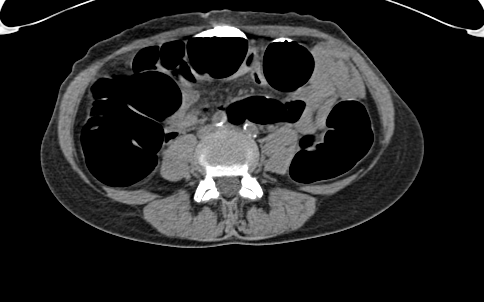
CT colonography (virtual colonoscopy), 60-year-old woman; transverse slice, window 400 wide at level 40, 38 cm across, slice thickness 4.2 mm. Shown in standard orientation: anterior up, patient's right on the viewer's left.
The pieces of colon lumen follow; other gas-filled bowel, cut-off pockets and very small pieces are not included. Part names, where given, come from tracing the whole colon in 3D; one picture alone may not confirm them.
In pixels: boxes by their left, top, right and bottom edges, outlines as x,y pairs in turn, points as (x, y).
The fluid lies against the front wall of the bowel, so the patient is prone (lying on the front).
The slice lies about 1 cm above the top of the iliac crests. The open lumen of the colon shows in 5 places.
1. Cecum near the ascending colon, on the patient's right: outline (152,72,169,78,179,92,179,103,171,112,161,113,161,118,157,118,128,101,121,102,161,128,162,138,156,150,147,149,135,137,128,136,135,149,155,157,155,164,131,183,106,183,91,171,82,135,85,127,87,136,102,125,90,119,107,115,92,113,96,102,114,98,99,96,94,87,102,80,123,83); 3.7 cm wide; no fluid.
2. Transverse colon, near the midline: (l=187, t=26, r=246, b=76); 3.6 cm wide; fluid fills about 20%, tagged bright, near 1140 HU, up to 11 mm deep, fluid at (l=195, t=26, r=245, b=39).
3. Sigmoid colon, near the midline: (l=229, t=97, r=283, b=122); 1.9 cm wide; gas only.
4. Transverse colon, on the patient's left: (l=264, t=38, r=312, b=89); 3.5 cm wide; under 5% fluid, tagged (440 HU), up to 4 mm deep, fluid at (l=274, t=38, r=289, b=42).
5. Descending colon, on the patient's left: outline (343,102,356,102,364,109,372,135,367,150,349,168,336,175,311,181,293,178,290,170,295,156,299,152,319,152,319,145,327,143,326,134,337,132,338,129,328,125,327,120,333,109); 2.8 cm wide; gas-filled, no fluid.